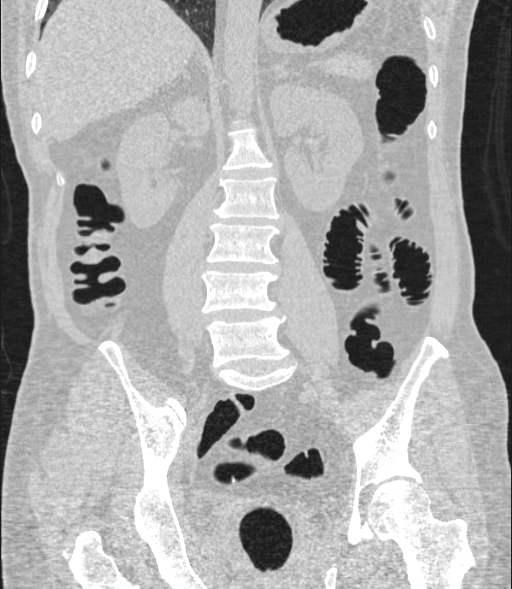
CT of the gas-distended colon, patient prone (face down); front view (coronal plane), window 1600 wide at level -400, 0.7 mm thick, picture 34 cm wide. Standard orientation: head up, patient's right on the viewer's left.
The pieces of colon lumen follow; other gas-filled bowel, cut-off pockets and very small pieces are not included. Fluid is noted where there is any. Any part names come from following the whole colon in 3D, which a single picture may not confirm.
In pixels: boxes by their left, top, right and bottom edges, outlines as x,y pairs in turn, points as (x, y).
The open lumen of the colon shows in 8 places.
1. Cecum near the ascending colon, on the patient's right: outline (111,257,116,258,119,265,115,270,100,272,96,280,98,283,104,284,114,278,119,278,124,283,123,289,115,294,101,295,86,303,77,301,74,298,74,291,89,288,91,285,84,282,75,282,85,281,88,275,86,272,72,271,71,266,74,263,97,265,102,260); 0.9 cm wide.
2. Ascending colon, on the patient's right: outline (81,184,92,185,98,188,104,196,106,203,116,206,122,212,121,221,110,221,108,223,113,228,112,230,103,227,93,228,89,225,79,225,78,220,88,222,92,219,88,215,79,215,74,204,75,190); 1.9 cm wide.
3. Sigmoid colon near the rectum, near the midline: (l=215, t=464, r=251, b=482); 1.0 cm wide.
4. Rectum: (l=240, t=508, r=291, b=570); 3.2 cm wide.
5. Sigmoid colon, near the midline: (l=246, t=430, r=284, b=459); 1.6 cm wide.
6. Sigmoid colon, on the patient's left: outline (311,449,317,450,322,467,321,474,311,475,309,477,287,472,287,470,285,469,286,465,288,465,297,455,301,453,303,453,303,456,307,459,309,457,308,450); 1.2 cm wide.
7. Junction of the sigmoid and descending colon, on the patient's left: outline (369,310,375,311,372,313,372,317,365,317,364,322,375,326,379,334,377,339,370,341,371,348,376,348,377,344,381,342,388,343,392,348,393,363,387,375,382,377,372,369,364,370,353,364,345,347,347,338,357,334,351,323,359,314); 1.6 cm wide.
8. Descending colon near the left colic (splenic) flexure, on the patient's left: (l=376, t=57, r=425, b=134); 3.0 cm wide.